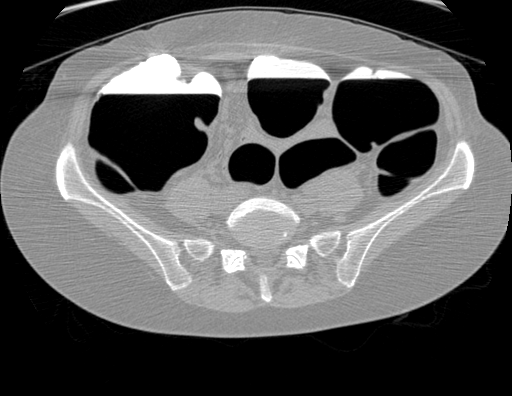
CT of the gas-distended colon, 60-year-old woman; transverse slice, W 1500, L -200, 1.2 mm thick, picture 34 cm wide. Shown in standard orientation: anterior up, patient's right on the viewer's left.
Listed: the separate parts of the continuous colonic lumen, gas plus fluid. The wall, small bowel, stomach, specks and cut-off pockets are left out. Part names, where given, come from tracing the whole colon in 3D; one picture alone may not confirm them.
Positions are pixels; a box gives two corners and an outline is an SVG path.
Position: prone (face down), as the fluid layers on the front side.
Height: about 2 cm below the iliac crests. 7 separate pieces of colon lumen.
1. Cecum near the ascending colon, on the patient's right: x1=88 y1=58 x2=220 y2=190; 6.7 cm wide; fluid fills about 25%, tagged bright, near 890 HU, up to 27 mm deep, fluid at x1=99 y1=58 x2=220 y2=97.
2. Ascending colon near the cecum, on the patient's right: outline M97 162H100L110 167L120 175L133 189L125 192H116L106 187L102 183L97 174Z; 1.2 cm wide; gas only.
3. Sigmoid colon, near the midline: x1=229 y1=144 x2=274 y2=183; 2.5 cm wide; no fluid.
4. Transverse colon, near the midline: x1=248 y1=59 x2=329 y2=137; 4.6 cm wide; fluid fills about 30%, tagged bright, near 630 HU, up to 15 mm deep, fluid at x1=249 y1=59 x2=329 y2=81.
5. Sigmoid colon, on the patient's left: outline M328 138L339 140L354 153L355 158L347 163L329 167L295 187L285 185L280 175L281 155L305 141Z; 2.4 cm wide; filled with gas.
6. Transverse colon, on the patient's left: x1=333 y1=67 x2=438 y2=151; 4.7 cm wide; fluid fills about 10%, tagged (590 HU), up to 10 mm deep, fluid at x1=342 y1=67 x2=412 y2=81.
7. Junction of the sigmoid and descending colon, on the patient's left: outline M424 131H433L435 134L432 163L423 173L406 177L407 183L398 191L388 195L383 194L378 185L379 175L388 177L395 175L378 166L377 159L380 153L389 144Z; 2.6 cm wide; gas-filled, no fluid.